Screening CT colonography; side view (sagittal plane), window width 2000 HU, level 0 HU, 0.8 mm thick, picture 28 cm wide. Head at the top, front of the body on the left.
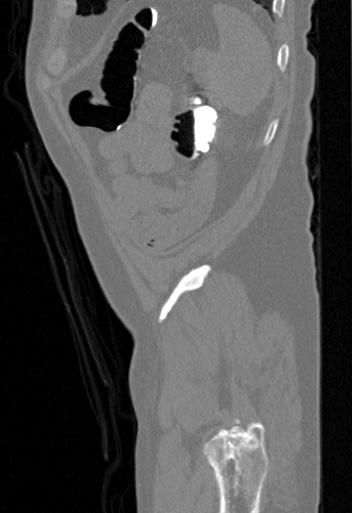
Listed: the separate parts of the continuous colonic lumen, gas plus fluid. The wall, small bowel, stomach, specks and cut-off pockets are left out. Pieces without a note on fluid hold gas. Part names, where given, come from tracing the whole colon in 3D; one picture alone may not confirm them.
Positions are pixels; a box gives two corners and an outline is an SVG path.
Position: supine (face up), as the fluid layers on the posterior side.
The plane lies 13 cm left of the midline. The open lumen of the colon shows in 3 places.
Splenic flexure running into the transverse colon at outline M130 23L141 32L143 41L139 47L133 48L137 57L131 76L129 112L125 120L112 130L77 124L69 108L74 96L82 91L90 92L87 100L91 104L112 105L106 98L101 81L109 54L123 28Z: 2.3 cm wide, gas, with bright residue at its wall. Splenic flexure at x1=136 y1=8 x2=151 y2=29: 1.1 cm wide, gas, with bright residue at its wall. Descending colon at x1=172 y1=109 x2=215 y2=157: 2.7 cm wide, about 65% fluid, tagged (2450 HU), up to 20 mm deep, fluid at x1=191 y1=109 x2=215 y2=157.